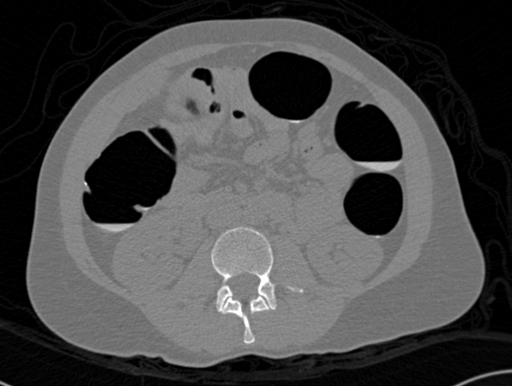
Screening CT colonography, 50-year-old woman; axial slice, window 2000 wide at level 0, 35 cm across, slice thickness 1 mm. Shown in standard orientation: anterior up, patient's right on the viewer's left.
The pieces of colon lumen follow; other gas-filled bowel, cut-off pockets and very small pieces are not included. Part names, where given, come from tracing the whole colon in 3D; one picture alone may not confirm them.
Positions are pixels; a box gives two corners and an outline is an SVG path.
Position: supine, as the fluid layers on the posterior side.
The slice lies about 6 cm above the iliac crests. 5 separate pieces of colon lumen.
1. Ascending colon near the right colic (hepatic) flexure, on the patient's right: x1=83 y1=131 x2=175 y2=231; 4.5 cm wide; about 5% fluid, tagged bright, near 380 HU, up to 7 mm deep, fluid at x1=95 y1=222 x2=134 y2=231.
2. Right colic (hepatic) flexure, on the patient's right: x1=149 y1=128 x2=174 y2=153; 0.8 cm wide; no fluid.
3. Transverse colon, on the patient's left: x1=249 y1=52 x2=330 y2=122; 4.3 cm wide; gas-filled, no fluid.
4. Transverse colon, on the patient's left: x1=335 y1=102 x2=401 y2=170; 3.6 cm wide; 10% of it is fluid, contrast-tagged, about 430 HU, up to 8 mm deep, fluid at x1=356 y1=159 x2=399 y2=170.
5. Descending colon, on the patient's left: x1=344 y1=173 x2=401 y2=234; 3.8 cm wide; gas-filled, no fluid.